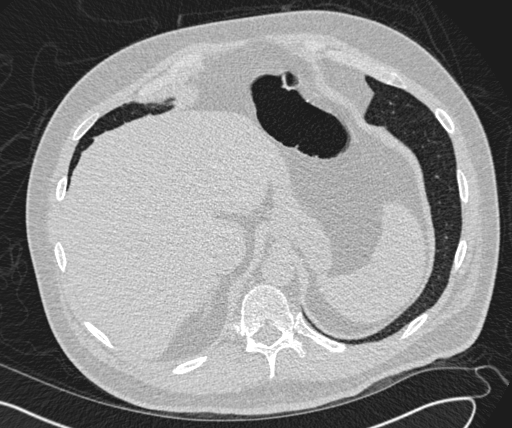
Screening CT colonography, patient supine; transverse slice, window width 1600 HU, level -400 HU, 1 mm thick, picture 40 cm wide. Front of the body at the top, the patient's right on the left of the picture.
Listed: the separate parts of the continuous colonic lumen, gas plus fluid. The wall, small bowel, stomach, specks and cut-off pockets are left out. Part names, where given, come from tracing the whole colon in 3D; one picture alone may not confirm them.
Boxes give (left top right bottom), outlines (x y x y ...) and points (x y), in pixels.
Height: about 19 cm above the top of the iliac crests. Colon lumen: one piece.
1. Transverse colon, on the patient's left: outline (265 75 280 77 281 88 296 91 306 103 330 114 340 123 346 141 334 156 310 155 300 150 298 143 285 145 264 129 257 116 252 85); 3.7 cm wide; gas-filled, no fluid.